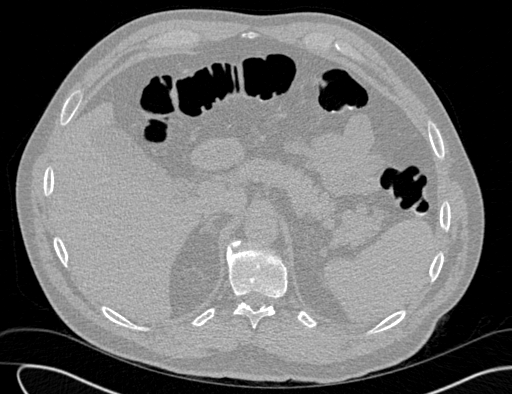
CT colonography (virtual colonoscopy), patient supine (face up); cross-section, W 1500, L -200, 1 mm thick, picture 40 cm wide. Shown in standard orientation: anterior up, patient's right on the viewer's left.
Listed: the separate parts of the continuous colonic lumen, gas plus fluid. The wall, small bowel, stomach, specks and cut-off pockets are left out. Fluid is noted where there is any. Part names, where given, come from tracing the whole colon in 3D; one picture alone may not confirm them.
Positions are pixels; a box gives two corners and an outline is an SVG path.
The slice lies about 16 cm above the iliac crests. 7 separate pieces of colon lumen.
1. Right colic (hepatic) flexure, on the patient's right: x1=141 y1=76 x2=173 y2=113; 2.1 cm wide.
2. Right colic (hepatic) flexure, on the patient's right: x1=145 y1=120 x2=166 y2=141; 1.4 cm wide.
3. Transverse colon near the right colic (hepatic) flexure, on the patient's right: outline M213 64H220L224 72L226 71L225 64L229 65L233 87L231 92L228 91L221 99L216 96L207 109L203 104L201 105L199 114L185 113L179 106L177 81L191 78L204 68L212 77Z; 2.4 cm wide.
4. Transverse colon, near the midline: x1=243 y1=55 x2=295 y2=99; 2.6 cm wide.
5. Transverse colon, on the patient's left: x1=319 y1=70 x2=367 y2=110; 2.2 cm wide.
6. Descending colon near the left colic (splenic) flexure, on the patient's left: outline M409 167H415L418 170V172L412 176V180L415 182L421 176H424L425 183L421 187L418 199L410 206L404 208L401 206L403 198L399 195H395L393 184L391 183L387 188L383 187L381 184V177L387 169H393L399 174Z; 1.6 cm wide.
7. Descending colon, on the patient's left: x1=417 y1=200 x2=427 y2=211; 0.6 cm wide.